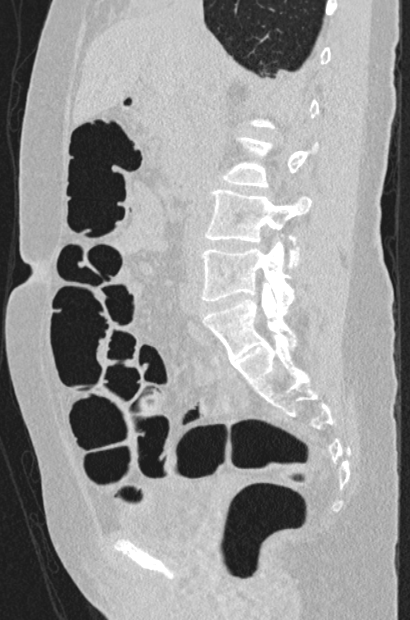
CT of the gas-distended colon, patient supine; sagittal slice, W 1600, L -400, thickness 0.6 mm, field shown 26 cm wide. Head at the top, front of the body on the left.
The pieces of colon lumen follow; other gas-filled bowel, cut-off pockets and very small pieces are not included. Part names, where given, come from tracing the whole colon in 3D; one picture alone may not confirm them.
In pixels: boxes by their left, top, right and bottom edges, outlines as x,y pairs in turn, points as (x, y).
The plane lies 2 cm right of the midline. The open lumen of the colon shows in 8 places.
1. Transverse colon: (l=51, t=287, r=107, b=386); 3.0 cm wide; filled with gas.
2. Transverse colon running into the hepatic flexure: (l=67, t=120, r=141, b=236); 3.1 cm wide; filled with gas.
3. Cecum: (l=70, t=395, r=126, b=449); 3.0 cm wide; filled with gas.
4. Cecum: (l=84, t=447, r=129, b=483); 2.0 cm wide; gas-filled, no fluid.
5. Sigmoid colon: (l=120, t=487, r=140, b=500); 0.8 cm wide; filled with gas.
6. Sigmoid colon near the rectum: (l=177, t=424, r=226, b=477); 2.8 cm wide; no fluid.
7. Rectum: outline (262,483,297,493,304,503,304,518,297,527,281,528,268,534,259,544,255,569,250,575,240,577,226,564,223,549,229,511,237,494,249,485); 3.2 cm wide; no fluid.
8. Upper rectum or lowest sigmoid colon: (l=231, t=420, r=306, b=467); 2.8 cm wide; gas only.